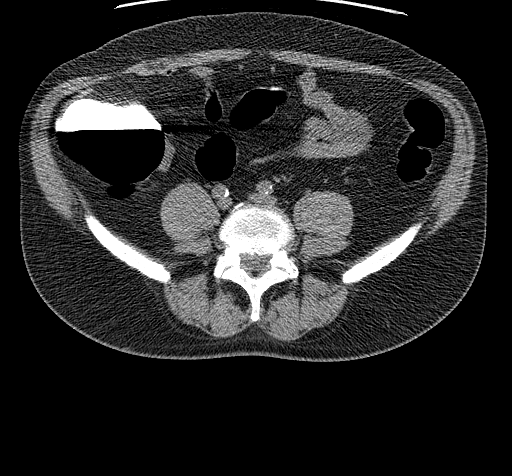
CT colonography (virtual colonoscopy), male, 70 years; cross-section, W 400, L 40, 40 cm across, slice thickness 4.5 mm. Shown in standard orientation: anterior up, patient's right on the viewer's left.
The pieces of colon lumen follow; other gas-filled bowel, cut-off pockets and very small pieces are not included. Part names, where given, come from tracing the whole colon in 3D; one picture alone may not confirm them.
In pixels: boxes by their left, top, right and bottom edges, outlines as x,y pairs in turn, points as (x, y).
Patient prone (face down): fluid settles along the anterior wall.
Height: about 1 cm below the iliac crests. Colon lumen: 5 pieces.
Ascending colon running into the cecum, on the patient's right, at (l=66, t=100, r=163, b=181): 5.7 cm wide, 40% of it is fluid, contrast-tagged, about 980 HU, up to 27 mm deep, fluid at (l=66, t=100, r=159, b=133). Sigmoid colon, on the patient's right, at (l=197, t=136, r=234, b=179): 2.5 cm wide, gas only. Sigmoid colon, near the midline, at (l=234, t=90, r=273, b=125): 2.1 cm wide, filled with gas. Descending colon near the sigmoid colon, on the patient's left, at (l=398, t=145, r=430, b=179): 1.8 cm wide, gas only. Sigmoid-descending junction, on the patient's left, at (l=406, t=100, r=443, b=146): 2.3 cm wide, gas-filled, no fluid.